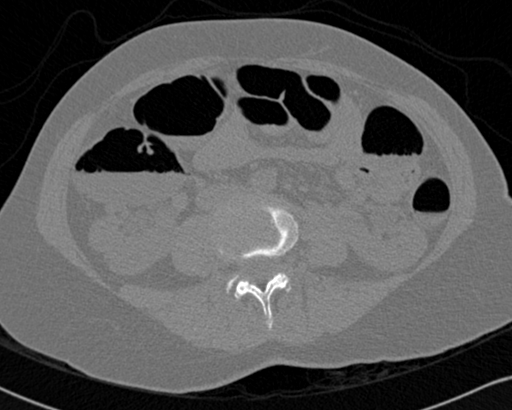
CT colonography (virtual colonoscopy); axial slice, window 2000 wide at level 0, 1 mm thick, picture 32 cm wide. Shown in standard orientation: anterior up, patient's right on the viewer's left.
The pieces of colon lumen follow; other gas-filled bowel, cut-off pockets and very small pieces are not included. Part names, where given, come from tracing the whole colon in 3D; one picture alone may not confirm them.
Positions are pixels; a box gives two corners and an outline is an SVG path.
The fluid lies against the posterior wall of the bowel, so the patient is supine (lying on the back).
The slice lies about 2 cm above the iliac crests. 4 separate pieces of colon lumen.
1. Ascending colon, on the patient's right: x1=75 y1=128 x2=183 y2=210; 3.8 cm wide; about 55% fluid, not tagged, about 20 HU, up to 27 mm deep, fluid at x1=75 y1=168 x2=183 y2=210.
2. Transverse colon near the right colic (hepatic) flexure, on the patient's right: x1=134 y1=76 x2=222 y2=134; 3.5 cm wide; no fluid.
3. Transverse colon, on the patient's left: x1=362 y1=107 x2=422 y2=154; 2.7 cm wide; gas only.
4. Descending colon, on the patient's left: x1=413 y1=179 x2=448 y2=224; 2.2 cm wide; about 25% fluid, untagged (10 HU), up to 10 mm deep, fluid at x1=414 y1=209 x2=447 y2=224.